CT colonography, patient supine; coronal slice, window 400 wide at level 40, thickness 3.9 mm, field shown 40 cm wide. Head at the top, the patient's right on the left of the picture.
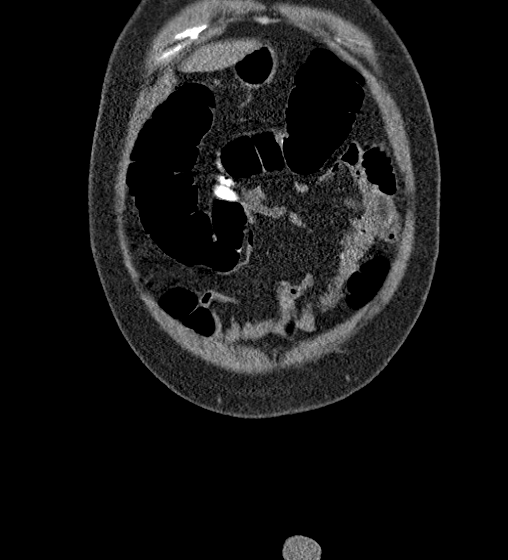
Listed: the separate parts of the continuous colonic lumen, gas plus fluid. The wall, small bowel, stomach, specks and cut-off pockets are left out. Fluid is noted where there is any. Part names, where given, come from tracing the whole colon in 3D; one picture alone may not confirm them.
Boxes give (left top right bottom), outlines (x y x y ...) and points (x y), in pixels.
Colon lumen: 7 pieces.
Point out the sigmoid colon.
On the patient's left, outline (375 262 380 262 383 265 382 275 379 282 366 299 363 301 353 300 357 298 351 290 351 279 356 274 360 274 364 277 366 274 363 268), 1.7 cm wide.
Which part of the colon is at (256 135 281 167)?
Transverse colon, 1.4 cm wide.
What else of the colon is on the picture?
Transverse colon running into the hepatic flexure, on the patient's right, outline (190 85 201 87 210 95 211 103 200 100 210 113 210 122 193 145 197 153 191 167 172 170 170 174 190 176 188 185 195 187 195 209 186 215 192 217 199 212 206 217 208 238 213 245 221 241 215 224 218 204 239 206 244 216 240 244 238 248 229 245 237 258 226 269 204 262 186 262 167 253 160 246 161 241 155 240 145 228 141 211 148 207 137 205 137 196 128 181 132 164 138 163 133 156 144 129 173 93), 4.2 cm wide, gas-filled; some tagged residue lies along the wall.
Upper cecum or lowest ascending colon, on the patient's right, (163 292 194 315), 1.7 cm wide.
Cecum near the ascending colon, on the patient's right, (186 310 211 333), 1.4 cm wide.
Transverse colon, near the midline, (222 138 260 175), 2.5 cm wide.
Splenic flexure running into the transverse colon, on the patient's left, (284 51 361 172), 4.6 cm wide.